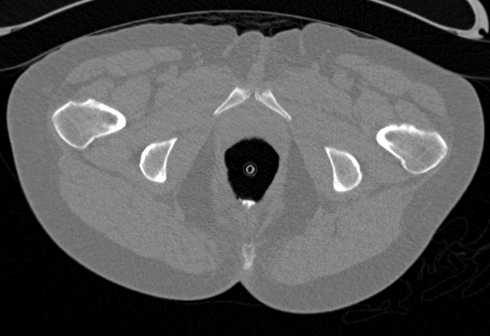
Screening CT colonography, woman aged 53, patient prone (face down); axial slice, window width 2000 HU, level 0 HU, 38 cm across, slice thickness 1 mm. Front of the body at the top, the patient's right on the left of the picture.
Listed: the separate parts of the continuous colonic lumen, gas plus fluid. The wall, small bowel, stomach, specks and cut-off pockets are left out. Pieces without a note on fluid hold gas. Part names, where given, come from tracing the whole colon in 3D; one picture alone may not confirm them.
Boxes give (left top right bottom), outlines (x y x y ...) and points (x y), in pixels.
Height: about 16 cm below the top of the iliac crests. The open lumen of the colon shows in one place.
1. Rectum, near the midline: (225 139 278 200); 3.7 cm wide; gas, with bright residue at its wall.